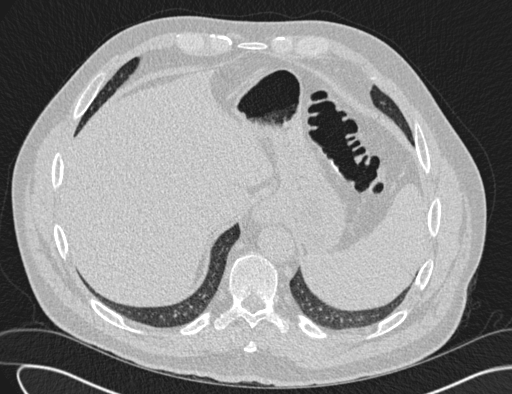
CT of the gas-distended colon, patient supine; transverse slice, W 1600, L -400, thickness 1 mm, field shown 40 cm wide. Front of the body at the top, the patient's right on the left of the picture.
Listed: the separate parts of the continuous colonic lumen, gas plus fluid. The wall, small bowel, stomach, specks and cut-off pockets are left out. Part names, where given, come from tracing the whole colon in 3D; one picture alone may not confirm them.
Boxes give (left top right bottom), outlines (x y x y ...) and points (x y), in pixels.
The slice lies about 19 cm above the top of the iliac crests. Colon lumen: 2 pieces.
Splenic flexure running into the transverse colon, on the patient's left, at outline (325 101 331 102 337 112 345 114 341 116 342 122 352 120 356 125 356 131 344 135 346 140 354 137 346 141 347 146 359 142 351 148 352 152 361 147 364 149 353 156 356 165 365 156 365 166 370 164 372 157 378 159 376 175 361 191 355 187 356 182 353 179 345 177 334 159 327 155 323 146 309 133 319 127 310 124 309 118 316 117 320 112 308 110 312 105): 2.2 cm wide, gas-filled; some tagged residue lies along the wall. Transverse colon near the splenic flexure, on the patient's left, at (311 91 326 99): 0.6 cm wide, no fluid.